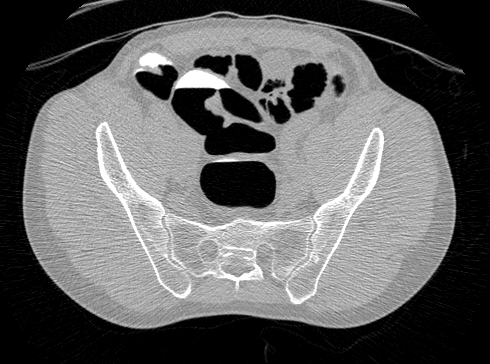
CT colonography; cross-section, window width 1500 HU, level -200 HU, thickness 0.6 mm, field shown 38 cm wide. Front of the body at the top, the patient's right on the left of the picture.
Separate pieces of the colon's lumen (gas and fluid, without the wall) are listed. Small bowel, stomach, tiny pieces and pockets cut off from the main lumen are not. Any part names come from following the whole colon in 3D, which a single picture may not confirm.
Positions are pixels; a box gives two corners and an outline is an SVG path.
Position: prone (lying on the front), as the fluid layers on the front side.
The slice lies about 9 cm below the iliac crests. Colon lumen: 3 pieces.
1. Loop of colon, on the patient's right: outline M193 70L221 79L250 102L260 118L254 121L232 113L225 108L221 93L216 89L204 99L203 107L222 118V128L233 123L246 125L270 135L274 147L262 152L209 153L205 148L207 135L184 120L172 104L178 81Z; 2.5 cm wide; 15% of it is fluid, tagged bright, near 840 HU, up to 16 mm deep, fluid at x1=176 y1=70 x2=230 y2=89.
2. Loop of colon, near the midline: x1=200 y1=159 x2=275 y2=207; 3.5 cm wide; no fluid.
3. Loop of colon, on the patient's left: x1=333 y1=77 x2=342 y2=92; 0.5 cm wide; no fluid.